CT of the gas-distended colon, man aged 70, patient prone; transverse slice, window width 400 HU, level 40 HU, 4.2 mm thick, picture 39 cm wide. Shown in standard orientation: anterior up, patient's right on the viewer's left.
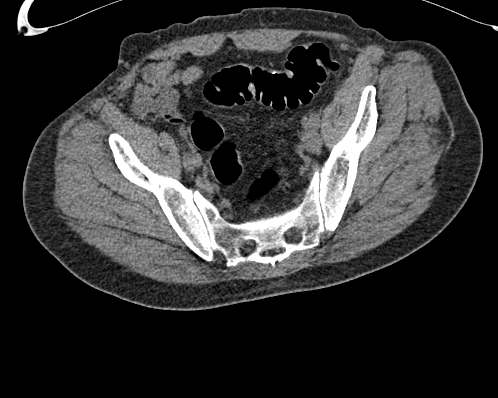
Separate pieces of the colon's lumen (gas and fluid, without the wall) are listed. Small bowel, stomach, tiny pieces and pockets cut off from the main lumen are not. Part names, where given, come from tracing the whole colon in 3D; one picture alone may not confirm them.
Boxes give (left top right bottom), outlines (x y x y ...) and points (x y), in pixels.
Level: about 9 cm below the top of the iliac crests. 4 separate pieces of colon lumen.
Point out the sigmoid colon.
On the patient's right, (192 120 221 148), 1.9 cm wide, no fluid; near the midline, (206 67 250 103), 1.9 cm wide, filled with gas; near the midline, (212 145 239 181), 1.8 cm wide, gas-filled, no fluid; on the patient's left, outline (317 44 325 48 325 55 316 56 313 62 322 70 324 78 314 82 317 86 315 91 310 87 307 88 307 92 311 95 307 101 304 102 299 96 296 98 297 104 289 106 288 96 283 94 284 105 282 108 276 108 272 98 268 103 264 102 262 88 258 91 257 98 254 80 257 68 262 74 271 76 276 74 293 80 296 74 286 65 295 64 295 61 289 58 290 53 298 47 306 52), 1.7 cm wide, no fluid.